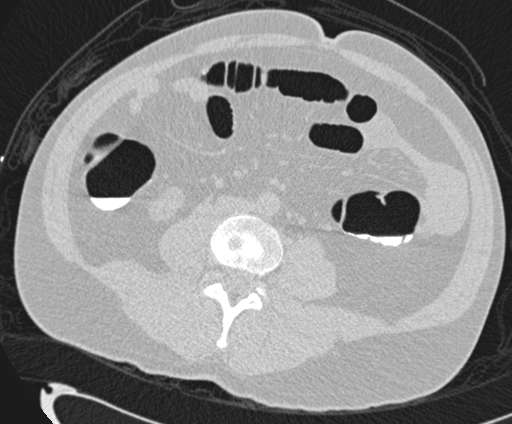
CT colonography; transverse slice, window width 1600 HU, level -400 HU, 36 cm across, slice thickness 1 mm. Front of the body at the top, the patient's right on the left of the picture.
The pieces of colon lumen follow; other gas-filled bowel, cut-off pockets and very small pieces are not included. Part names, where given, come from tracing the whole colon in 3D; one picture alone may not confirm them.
Pixels: a box is [left, top, right, bottom], an outline [x, y, x, y, ...], a point [x, y].
The fluid lies against the back wall of the bowel, so the patient is supine (face up).
Height: about 2 cm above the iliac crests. The open lumen of the colon shows in 6 places.
| Part | Side | Place | Width | Content |
| --- | --- | --- | --- | --- |
| ascending colon | on the patient's right | [87, 140, 154, 209] | 3.2 cm | about 10% fluid, tagged bright, near 1020 HU, up to 10 mm deep, fluid at [91, 196, 128, 209] |
| ascending colon | on the patient's right | [95, 134, 116, 146] | 0.7 cm | gas-filled, no fluid |
| transverse colon | near the midline | [207, 63, 224, 84] | 1.1 cm | filled with gas |
| transverse colon | near the midline | [228, 62, 252, 91] | 1.1 cm | gas-filled, no fluid |
| descending colon | on the patient's left | [332, 201, 341, 220] | 0.6 cm | gas only |
| descending colon | on the patient's left | [343, 191, 418, 245] | 2.8 cm | 15% of it is fluid, tagged bright, near 850 HU, up to 9 mm deep, fluid at [353, 233, 411, 245] |